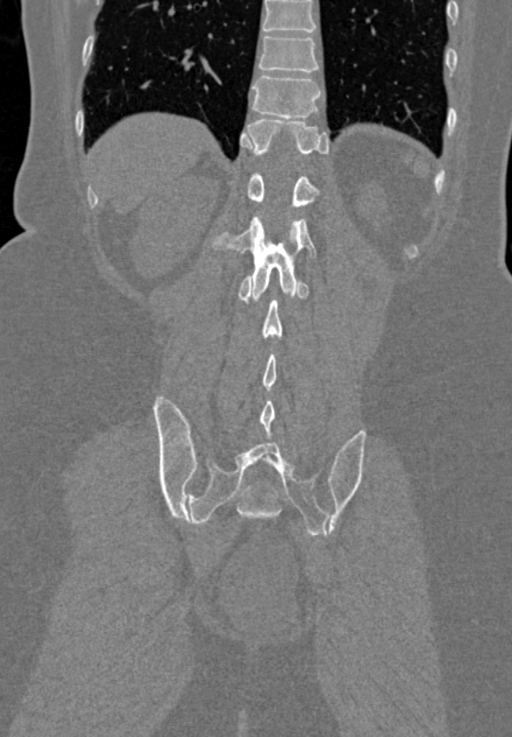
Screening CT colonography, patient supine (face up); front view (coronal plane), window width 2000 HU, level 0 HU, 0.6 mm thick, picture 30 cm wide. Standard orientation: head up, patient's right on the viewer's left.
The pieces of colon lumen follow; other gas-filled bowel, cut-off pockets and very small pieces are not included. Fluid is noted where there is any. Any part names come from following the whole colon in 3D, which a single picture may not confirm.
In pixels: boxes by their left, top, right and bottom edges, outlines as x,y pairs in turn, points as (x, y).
The open lumen of the colon shows in one place.
1. Rectum near the sigmoid colon, near the midline: (l=221, t=535, r=295, b=632); 3.8 cm wide; fluid-filled, almost no gas, not tagged, about 10 HU.